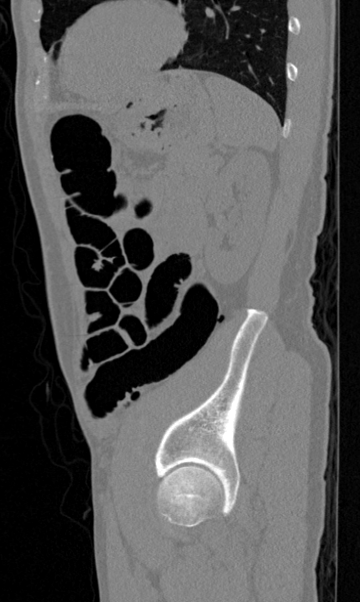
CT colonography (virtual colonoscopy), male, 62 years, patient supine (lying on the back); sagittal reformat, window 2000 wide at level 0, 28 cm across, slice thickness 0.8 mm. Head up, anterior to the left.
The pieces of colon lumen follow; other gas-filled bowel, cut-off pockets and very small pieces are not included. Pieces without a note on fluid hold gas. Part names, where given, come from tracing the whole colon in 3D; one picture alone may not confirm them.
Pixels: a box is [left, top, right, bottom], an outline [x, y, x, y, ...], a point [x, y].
The plane lies 7 cm left of the midline. The open lumen of the colon shows in 3 places.
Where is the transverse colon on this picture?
Outline [75, 115, 94, 121, 110, 146, 106, 171, 114, 174, 112, 196, 121, 197, 123, 204, 107, 216, 86, 211, 76, 203, 73, 198, 81, 192, 67, 194, 61, 182, 61, 176, 72, 170, 59, 171, 55, 165, 52, 130, 60, 119], 4.0 cm wide; [135, 201, 149, 216], 0.9 cm wide.
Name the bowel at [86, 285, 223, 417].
Sigmoid colon near the descending colon, 2.9 cm wide.